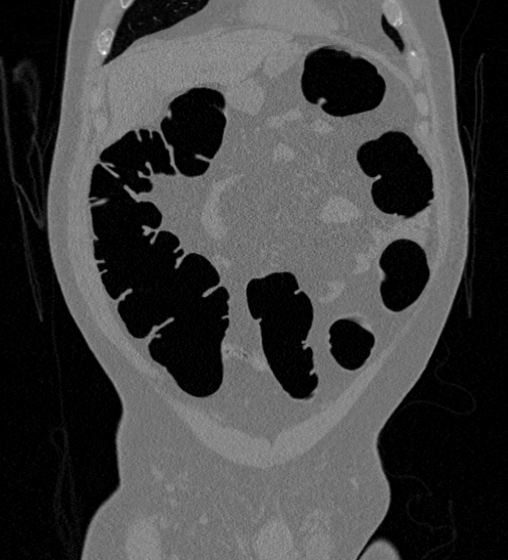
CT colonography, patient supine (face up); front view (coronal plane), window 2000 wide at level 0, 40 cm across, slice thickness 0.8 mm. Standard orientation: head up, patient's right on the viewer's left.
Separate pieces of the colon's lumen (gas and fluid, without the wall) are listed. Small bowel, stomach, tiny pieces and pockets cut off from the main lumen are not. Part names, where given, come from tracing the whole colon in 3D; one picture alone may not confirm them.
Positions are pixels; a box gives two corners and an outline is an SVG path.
Colon lumen: 7 pieces.
Stretch from the ascending colon to the cecum, on the patient's right, at outline M141 129L150 139L158 133L174 172H155L147 160L149 174L136 173L148 179L150 189L136 192L122 185L135 203L149 202L161 215L156 227L142 224L141 234L153 232L152 245L160 231L170 232L178 241L172 252L182 250L173 267L189 254L203 257L218 282L201 296L220 287L228 296L227 313L220 316L228 320L219 343L221 382L202 396L184 390L151 355L149 345L162 336L156 332L175 318L153 325L143 337L132 335L118 307L133 290L113 298L102 280L108 269L98 267L106 262L95 257L99 238L91 209L109 199L89 197L93 170L100 165L119 178L101 154L130 131L141 142Z: 4.7 cm wide, gas-filled, no fluid. Hepatic flexure running into the ascending colon, on the patient's right, at x1=161 y1=88 x2=225 y2=175: 4.1 cm wide, gas only. Sigmoid colon, on the patient's left, at outline M283 272L295 279L298 288L293 294L302 292L311 305L310 327L300 343L303 350L308 347L311 350L312 368L308 375L314 374L317 382L309 395L303 397L291 395L275 376L263 348L262 318L252 315L248 303L247 288L252 279Z: 3.9 cm wide, no fluid. Descending colon running into the splenic flexure, on the patient's left, at x1=302 y1=48 x2=384 y2=116: 4.3 cm wide, gas only. Sigmoid colon, on the patient's left, at x1=330 y1=319 x2=373 y2=369: 3.0 cm wide, gas only. Descending colon, on the patient's left, at x1=357 y1=132 x2=432 y2=216: 4.0 cm wide, gas-filled, no fluid. Sigmoid colon near the descending colon, on the patient's left, at x1=380 y1=240 x2=428 y2=310: 3.4 cm wide, gas only.